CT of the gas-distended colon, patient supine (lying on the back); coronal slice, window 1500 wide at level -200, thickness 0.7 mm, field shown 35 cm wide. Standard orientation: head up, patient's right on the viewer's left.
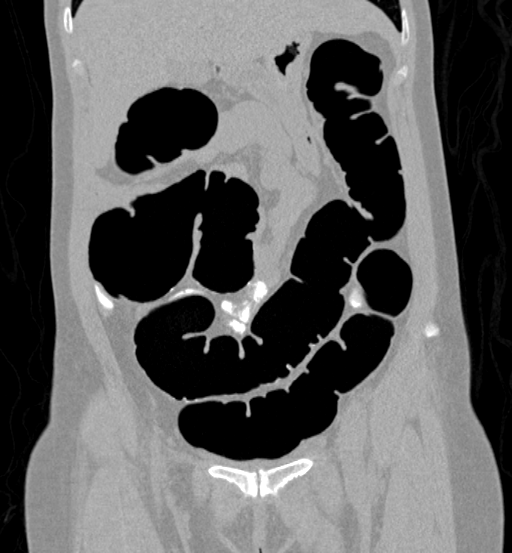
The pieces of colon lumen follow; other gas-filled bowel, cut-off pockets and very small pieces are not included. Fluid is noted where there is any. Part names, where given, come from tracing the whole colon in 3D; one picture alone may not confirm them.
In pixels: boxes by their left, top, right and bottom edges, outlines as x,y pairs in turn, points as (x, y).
Colon lumen: 5 pieces.
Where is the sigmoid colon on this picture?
Across the midline, outline (357,313,386,319,393,333,374,369,347,391,333,390,337,396,336,412,322,431,301,438,281,456,251,459,232,459,186,440,179,428,179,415,187,405,243,402,244,414,250,417,251,399,265,398,273,390,289,393,293,381,310,372,307,365,330,340,346,350,340,333,345,322), 3.8 cm wide.
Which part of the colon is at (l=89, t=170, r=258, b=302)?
Cecum near the ascending colon, 5.6 cm wide, gas-filled; some tagged residue lies along the wall.
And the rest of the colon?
Right colic (hepatic) flexure, on the patient's right, (l=116, t=87, r=216, b=173), 4.3 cm wide.
Transverse colon near the splenic flexure, across the midline, outline (330,40,350,41,379,61,382,77,375,94,343,80,333,89,347,93,348,101,368,102,350,120,379,115,386,132,376,145,393,139,402,224,388,239,367,236,369,244,355,261,342,257,350,274,338,290,341,314,323,338,317,333,317,342,308,343,309,351,294,367,284,365,287,375,244,392,176,398,139,363,134,336,143,318,185,297,204,297,212,320,180,338,204,336,205,355,211,340,229,336,243,359,245,337,263,344,251,325,264,303,289,279,304,281,291,265,314,214,340,200,365,220,374,219,350,196,347,172,324,138,327,118,307,94,313,53), 4.0 cm wide, gas-filled; some tagged residue lies along the wall.
Sigmoid-descending junction, on the patient's left, (l=357, t=250, r=411, b=315), 3.4 cm wide.